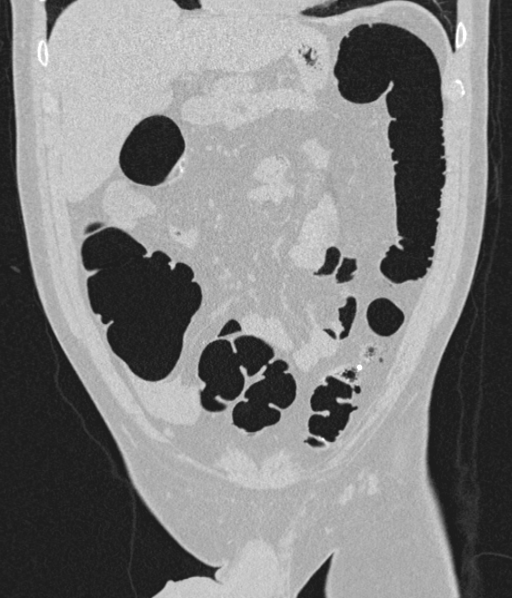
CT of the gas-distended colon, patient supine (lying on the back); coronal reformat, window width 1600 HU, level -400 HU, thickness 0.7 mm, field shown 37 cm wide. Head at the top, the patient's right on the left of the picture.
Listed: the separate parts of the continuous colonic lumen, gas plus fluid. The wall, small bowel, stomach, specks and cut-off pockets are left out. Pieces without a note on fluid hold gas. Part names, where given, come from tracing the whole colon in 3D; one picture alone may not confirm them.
Boxes give (left top right bottom), outlines (x y x y ...) and points (x y), in pixels.
The open lumen of the colon shows in 6 places.
1. Cecum, on the patient's right: outline (106 228 119 229 140 244 145 249 144 258 155 252 165 254 170 259 167 264 171 271 177 263 186 265 192 272 190 281 199 287 200 303 182 333 178 358 163 378 144 379 132 371 108 340 107 332 114 321 104 323 102 315 91 305 88 278 100 269 85 267 82 247 88 237); 5.8 cm wide.
2. Transverse colon near the hepatic flexure, on the patient's right: (120 116 183 185); 3.8 cm wide.
3. Sigmoid colon, across the midline: outline (241 336 255 337 270 347 272 356 267 363 284 362 286 369 282 372 290 374 295 385 294 398 286 407 267 403 279 412 278 420 254 431 237 426 233 411 239 402 249 400 245 393 250 386 266 378 266 363 252 374 242 364 238 366 243 378 240 392 233 399 218 393 213 398 224 406 222 409 206 409 201 401 207 384 199 375 203 351 210 343 225 340 235 354 238 351 234 342); 2.8 cm wide.
4. Sigmoid colon, on the patient's left: outline (327 378 333 378 347 384 351 389 350 397 343 398 337 395 334 399 337 403 350 404 352 408 356 406 348 413 343 428 337 431 338 433 332 441 320 434 311 432 309 429 309 420 312 415 321 415 324 418 330 415 331 412 328 409 313 410 311 405 312 396 318 386 328 385); 1.6 cm wide.
5. Descending colon running into the splenic flexure, on the patient's left: outline (377 23 403 29 422 41 435 59 440 79 443 154 439 158 445 162 434 241 430 246 432 255 427 257 431 262 423 275 401 282 391 280 381 270 391 246 404 250 399 242 404 237 398 230 395 189 395 165 399 161 392 158 394 149 389 138 389 126 397 118 389 113 386 100 394 82 391 79 375 99 359 103 341 94 334 71 343 38 348 38 350 31 361 24 372 28); 4.3 cm wide.
6. Sigmoid colon, on the patient's left: (367 298 403 335); 2.3 cm wide.